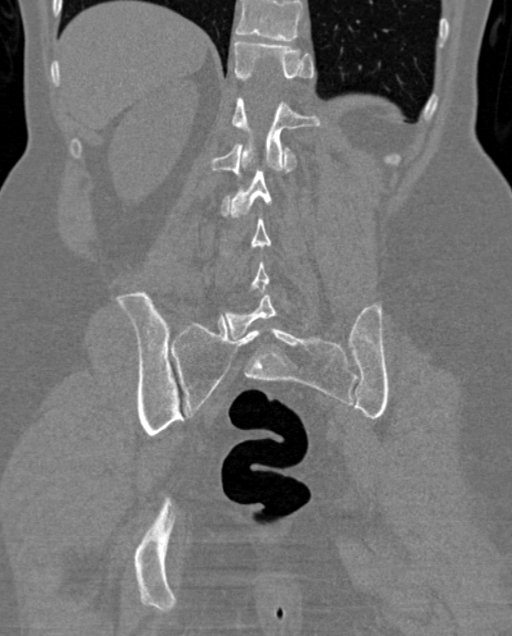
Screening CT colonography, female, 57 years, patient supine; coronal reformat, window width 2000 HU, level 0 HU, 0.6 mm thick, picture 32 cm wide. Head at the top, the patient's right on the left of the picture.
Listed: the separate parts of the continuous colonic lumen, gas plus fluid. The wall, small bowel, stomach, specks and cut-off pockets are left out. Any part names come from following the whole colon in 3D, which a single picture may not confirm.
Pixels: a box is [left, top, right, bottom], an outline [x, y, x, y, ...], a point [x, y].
Colon lumen: one piece.
Stretch from the rectum to the sigmoid colon, near the midline, at outline [248, 390, 257, 390, 269, 402, 277, 401, 293, 412, 306, 438, 305, 452, 295, 464, 280, 467, 252, 462, 248, 467, 253, 472, 290, 477, 308, 490, 309, 497, 301, 506, 268, 520, 256, 517, 265, 508, 262, 502, 234, 501, 223, 487, 224, 461, 236, 445, 248, 440, 285, 440, 263, 426, 244, 429, 232, 423, 230, 408]: 2.4 cm wide, filled with gas.